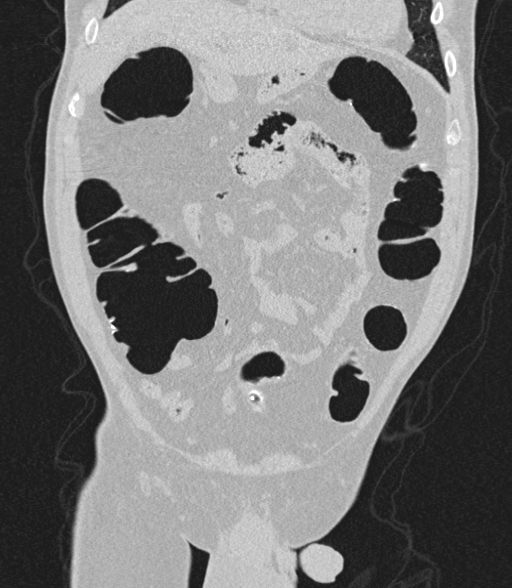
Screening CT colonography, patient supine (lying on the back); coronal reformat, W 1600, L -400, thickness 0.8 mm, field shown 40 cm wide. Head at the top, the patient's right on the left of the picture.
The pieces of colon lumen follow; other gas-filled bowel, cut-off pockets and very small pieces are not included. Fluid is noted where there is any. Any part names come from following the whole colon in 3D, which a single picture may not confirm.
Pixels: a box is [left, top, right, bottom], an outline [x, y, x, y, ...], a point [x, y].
9 separate pieces of colon lumen.
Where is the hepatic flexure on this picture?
On the patient's right, [101, 47, 191, 120], 4.8 cm wide.
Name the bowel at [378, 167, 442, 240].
Descending colon, 3.1 cm wide.
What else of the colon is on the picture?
Ascending colon, on the patient's right, [76, 179, 121, 228], 3.1 cm wide.
Ascending colon running into the cecum, on the patient's right, outline [122, 217, 137, 217, 149, 224, 157, 234, 152, 246, 170, 243, 183, 251, 175, 259, 189, 257, 195, 262, 185, 274, 167, 275, 168, 283, 202, 269, 210, 277, 207, 287, 216, 296, 210, 330, 197, 338, 181, 337, 167, 362, 153, 373, 142, 372, 130, 363, 127, 353, 131, 347, 116, 339, 114, 333, 119, 329, 112, 323, 116, 318, 108, 317, 108, 301, 97, 295, 101, 274, 136, 270, 135, 261, 112, 265, 146, 246, 140, 244, 105, 265, 95, 264, 89, 246, 101, 239, 89, 242, 88, 232], 5.7 cm wide, gas, with bright residue at its wall.
Sigmoid colon, near the midline, [243, 352, 283, 379], 1.9 cm wide.
Descending colon running into the splenic flexure, on the patient's left, outline [349, 57, 378, 62, 403, 87, 411, 102, 410, 111, 415, 116, 415, 126, 408, 134, 414, 136, 410, 143, 401, 148, 391, 147, 385, 143, 382, 133, 372, 129, 355, 109, 352, 98, 342, 99, 332, 92, 329, 81, 340, 62], 3.9 cm wide.
Sigmoid colon, on the patient's left, [329, 365, 368, 421], 2.2 cm wide.
Sigmoid colon near the descending colon, on the patient's left, [364, 305, 405, 349], 3.1 cm wide.
Descending colon, on the patient's left, [379, 239, 439, 279], 2.8 cm wide.